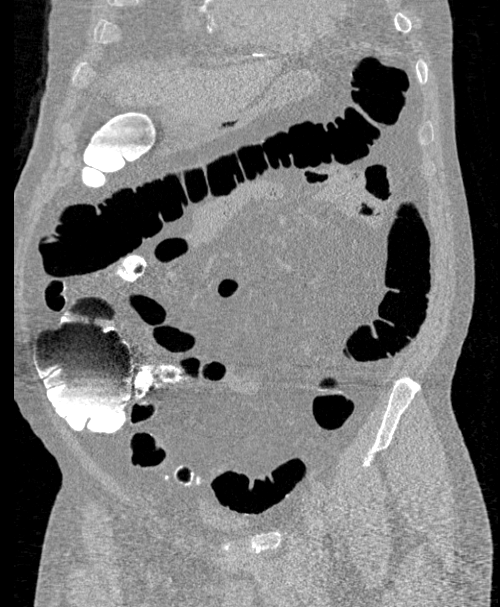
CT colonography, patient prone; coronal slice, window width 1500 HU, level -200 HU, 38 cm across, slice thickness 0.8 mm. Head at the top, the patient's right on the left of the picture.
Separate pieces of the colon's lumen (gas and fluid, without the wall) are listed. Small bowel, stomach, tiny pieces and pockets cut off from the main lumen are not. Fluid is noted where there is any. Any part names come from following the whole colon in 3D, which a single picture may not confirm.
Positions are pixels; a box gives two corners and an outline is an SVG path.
Colon lumen: 13 pieces.
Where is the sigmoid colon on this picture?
On the patient's right, x1=131 y1=433 x2=164 y2=465, 1.7 cm wide; on the patient's right, x1=175 y1=468 x2=199 y2=484, 1.1 cm wide, fluid fills about 35%, tagged bright, near 340 HU, fluid at x1=184 y1=474 x2=199 y2=484; near the midline, outline M295 459L304 465L300 480L278 502L257 513L240 512L223 505L211 484L217 477L231 471L245 476L248 480L247 488L251 491L255 480L264 482L267 478L273 484L275 481L272 472Z, 2.4 cm wide; on the patient's left, x1=313 y1=395 x2=353 y2=429, 2.4 cm wide.
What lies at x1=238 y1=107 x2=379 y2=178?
Transverse colon near the left colic (splenic) flexure, 3.1 cm wide.
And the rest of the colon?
Ascending colon running into the cecum, on the patient's right, x1=34 y1=319 x2=133 y2=432, 5.9 cm wide, both gas and fluid.
Transverse colon, on the patient's right, outline M168 175H175L186 199L185 204L180 202L179 217L166 221L159 211L158 232L142 236L139 245L102 268L60 276L45 270L39 245L59 240L56 237L61 235L56 228L63 223L60 219L65 210L77 204L91 205L99 216L102 211L98 205L106 207V199L113 194L125 189L134 194L138 187L162 181Z, 4.3 cm wide, gas-filled; some tagged residue lies along the wall.
Ascending colon, on the patient's right, outline M83 296H97L104 299L113 310L111 321H99L97 319H94V315L90 318L87 314L82 315L80 312L79 314L68 313L75 302Z, 1.5 cm wide, a trace of fluid.
Transverse colon, on the patient's right, outline M126 113H139L150 120L153 129L151 145L136 159L126 161L120 168L102 171V184H86L82 173L87 166L84 153L88 145L95 133L111 119Z, 3.5 cm wide, filled with fluid, contrast-tagged, about 730 HU.
Transverse colon, on the patient's right, x1=185 y1=169 x2=206 y2=201, 1.5 cm wide.
Transverse colon, on the patient's right, x1=207 y1=154 x2=243 y2=195, 2.0 cm wide.
Descending colon near the sigmoid colon, on the patient's left, outline M403 204L416 210L429 241V288L424 294V318L415 335H406L408 341L393 355L387 350L386 357L357 360L349 352L347 342L359 327L368 326L371 337L378 339L374 321L395 325L379 315V306L387 292H400L385 282L388 238Z, 3.2 cm wide.
Left colic (splenic) flexure, on the patient's left, x1=351 y1=57 x2=408 y2=123, 3.2 cm wide.